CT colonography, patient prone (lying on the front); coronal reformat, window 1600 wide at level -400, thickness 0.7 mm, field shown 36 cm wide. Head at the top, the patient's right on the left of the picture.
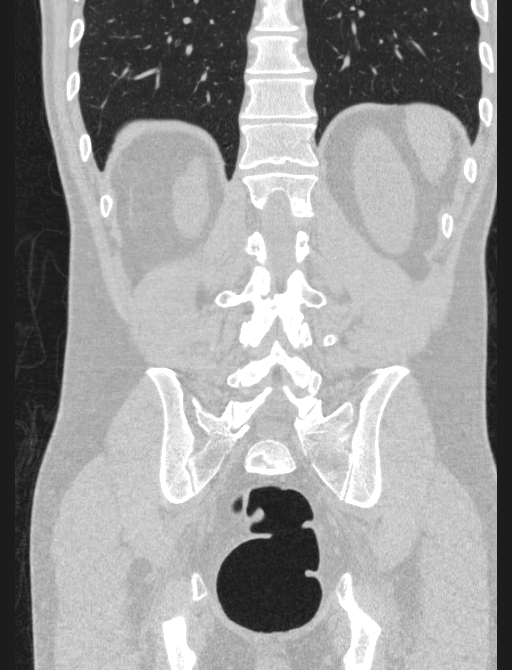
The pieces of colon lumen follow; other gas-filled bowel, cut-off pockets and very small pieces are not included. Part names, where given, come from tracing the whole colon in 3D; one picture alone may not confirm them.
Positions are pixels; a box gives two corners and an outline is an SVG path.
Colon lumen: one piece.
1. Rectum near the sigmoid colon, across the midline: x1=217 y1=487 x2=320 y2=631; 6.1 cm wide; gas only.